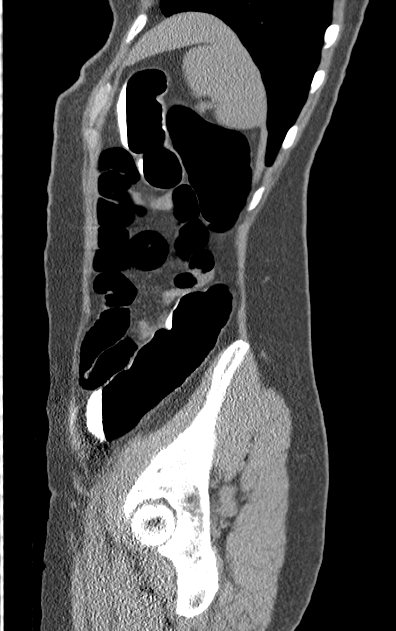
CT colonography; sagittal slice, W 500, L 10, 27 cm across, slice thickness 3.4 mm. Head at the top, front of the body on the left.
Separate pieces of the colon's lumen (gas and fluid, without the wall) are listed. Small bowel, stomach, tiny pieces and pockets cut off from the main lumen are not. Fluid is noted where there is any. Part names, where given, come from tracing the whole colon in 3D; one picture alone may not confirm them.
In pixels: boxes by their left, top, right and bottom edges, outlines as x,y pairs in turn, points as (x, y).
The fluid lies against the front wall of the bowel, so the patient is prone.
The plane lies 9 cm left of the midline. Colon lumen: 3 pieces.
Descending colon near the sigmoid colon at outline (214,287,229,294,229,312,200,362,126,431,112,436,93,432,88,425,92,395,129,371,139,352,158,331,171,330,166,322,184,296,207,293): 3.5 cm wide, fluid fills about 10%, tagged bright, near 1200 HU, up to 12 mm deep, fluid at (l=166, t=314, r=173, b=328) and (l=88, t=390, r=105, b=436). Splenic flexure running into the transverse colon at outline (151,70,161,72,164,77,164,89,153,96,160,107,160,147,174,155,180,169,179,180,166,187,156,186,144,172,140,172,139,161,145,158,146,152,135,152,124,146,119,124,118,103,124,85,138,73): 2.9 cm wide, about 15% fluid, contrast-tagged, about 1260 HU, up to 8 mm deep, fluid at (l=118, t=85, r=129, b=147) and (l=139, t=160, r=143, b=172). Descending colon at outline (175,108,185,108,207,124,238,133,246,141,247,190,233,221,225,228,211,228,215,223,203,215,198,192,168,125,168,115): 4.2 cm wide.